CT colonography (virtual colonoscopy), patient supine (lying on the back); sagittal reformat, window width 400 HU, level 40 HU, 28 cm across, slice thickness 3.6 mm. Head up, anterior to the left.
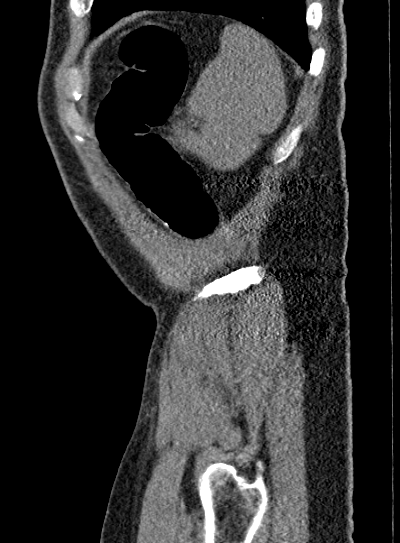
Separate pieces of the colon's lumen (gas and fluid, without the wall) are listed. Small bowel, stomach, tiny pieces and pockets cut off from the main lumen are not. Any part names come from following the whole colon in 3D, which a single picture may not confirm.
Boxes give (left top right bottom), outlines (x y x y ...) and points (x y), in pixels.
The plane lies 12 cm left of the midline. One piece of colon lumen.
1. Descending colon running into the left colic (splenic) flexure: outline (148 27 165 30 178 39 185 55 186 75 164 120 154 125 142 121 147 129 130 131 129 135 158 137 196 177 214 212 210 226 191 235 172 227 139 198 132 184 111 162 99 137 99 112 114 82 131 71 151 71 149 67 138 66 136 61 126 63 122 56 125 40); 3.9 cm wide; gas only.